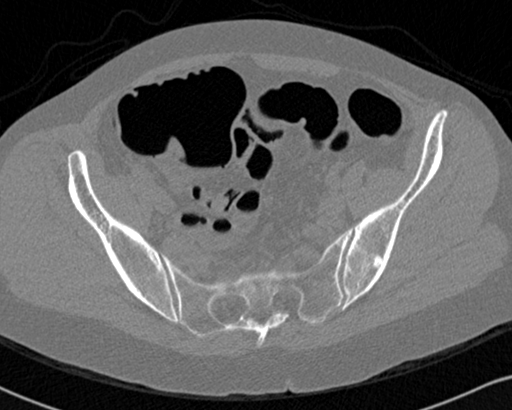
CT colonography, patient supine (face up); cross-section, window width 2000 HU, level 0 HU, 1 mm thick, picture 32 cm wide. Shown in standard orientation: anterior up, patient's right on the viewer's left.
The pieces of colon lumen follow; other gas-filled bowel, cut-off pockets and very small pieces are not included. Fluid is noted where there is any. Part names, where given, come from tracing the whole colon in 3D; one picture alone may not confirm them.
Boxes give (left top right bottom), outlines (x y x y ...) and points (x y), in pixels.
The slice lies about 8 cm below the top of the iliac crests. Colon lumen: 3 pieces.
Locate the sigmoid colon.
On the patient's left, outline (288 83 302 83 314 89 323 89 333 100 337 113 336 123 327 136 322 139 312 138 305 128 307 120 304 116 296 121 289 121 262 111 260 98 270 90 278 90), 2.2 cm wide; on the patient's left, (349 89 400 135), 2.5 cm wide.
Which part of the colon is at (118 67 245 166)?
Cecum near the ascending colon, 4.3 cm wide.